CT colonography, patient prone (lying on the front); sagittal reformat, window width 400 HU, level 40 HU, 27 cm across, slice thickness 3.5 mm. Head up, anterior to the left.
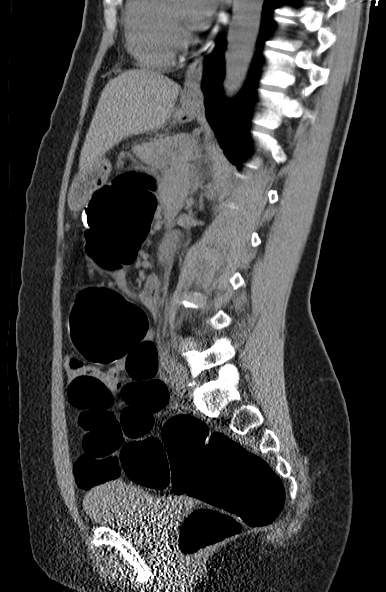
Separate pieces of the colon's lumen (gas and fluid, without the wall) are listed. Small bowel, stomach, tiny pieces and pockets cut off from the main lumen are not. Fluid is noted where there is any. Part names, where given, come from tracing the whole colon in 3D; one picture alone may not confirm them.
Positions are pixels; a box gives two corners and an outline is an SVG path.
The plane lies 2 cm left of the midline. 6 separate pieces of colon lumen.
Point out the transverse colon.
x1=71 y1=291 x2=146 y2=362, 4.6 cm wide; x1=82 y1=175 x2=155 y2=266, 4.3 cm wide, under 5% fluid, contrast-tagged, about 880 HU, up to 6 mm deep, fluid at x1=82 y1=212 x2=90 y2=226.
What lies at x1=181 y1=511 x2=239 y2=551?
Rectum, 2.3 cm wide.
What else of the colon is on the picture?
Sigmoid colon, x1=75 y1=459 x2=117 y2=487, 1.6 cm wide.
Sigmoid colon, x1=121 y1=439 x2=168 y2=488, 2.8 cm wide.
Sigmoid colon near the rectum, outline M179 416L194 418L205 425L203 449L217 433L270 469L283 492L273 519L250 525L221 505L190 495L186 489L181 493L174 490L163 432L168 421Z, 4.3 cm wide.